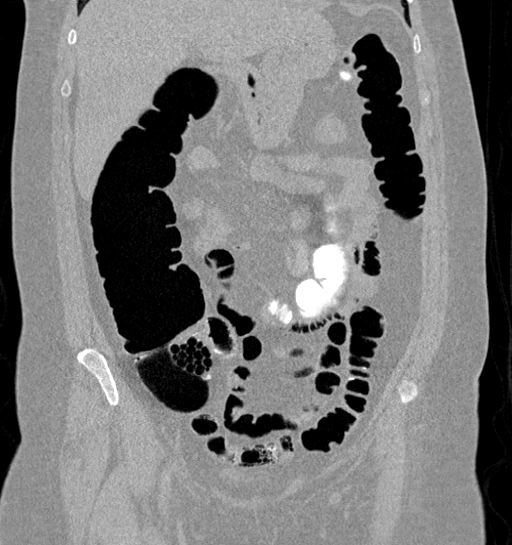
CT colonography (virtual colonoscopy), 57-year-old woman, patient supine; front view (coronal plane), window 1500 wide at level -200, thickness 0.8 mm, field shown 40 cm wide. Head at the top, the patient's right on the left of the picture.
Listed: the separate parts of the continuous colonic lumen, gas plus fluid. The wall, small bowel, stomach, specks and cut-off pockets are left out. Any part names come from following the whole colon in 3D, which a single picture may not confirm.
Positions are pixels; a box gives two corners and an outline is an SVG path.
The open lumen of the colon shows in 8 places.
1. Ascending colon running into the cecum, on the patient's right: outline M185 68L209 76L215 97L200 117L187 114L180 150L168 154L175 167L171 180L149 184L147 193L163 192L171 202L175 220L164 226L177 229L179 245L169 249L181 256L167 267L175 271L184 264L193 271L204 303L201 317L162 345L191 338L209 343L210 365L199 375L206 399L190 411L166 405L140 377L137 359L162 346L135 352L125 347L130 341L119 333L106 294L91 220L93 196L111 152L126 131L146 129L140 118L161 111L155 94Z; 6.0 cm wide; gas, with bright residue at its wall.
2. Transverse colon, on the patient's left: outline M327 244H340L348 253L346 256L351 265L346 274L348 278L344 282L343 292L339 296V304L314 317L294 315L290 322H282L268 314L266 308L270 301L284 303L294 315L298 314L300 307L296 301L297 287L304 280H321L315 276L313 253Z; 2.8 cm wide; about 85% fluid, tagged (900 HU), fluid at x1=279 y1=244 x2=351 y2=322.
3. Sigmoid colon, on the patient's left: outline M336 408L345 411L355 418L347 424L348 427L343 431L341 441L339 443L330 441L327 444L329 449L327 451L306 448L303 444L302 433L310 429H316L322 418H326L329 413H337Z; 2.0 cm wide; gas only.
4. Transverse colon, on the patient's left: x1=327 y1=221 x2=338 y2=236; 0.8 cm wide; fluid for the most part.
5. Sigmoid colon, on the patient's left: x1=345 y1=394 x2=365 y2=411; 1.1 cm wide; gas only.
6. Sigmoid colon, on the patient's left: x1=347 y1=379 x2=368 y2=393; 0.9 cm wide; gas-filled, no fluid.
7. Junction of the sigmoid and descending colon, on the patient's left: x1=350 y1=307 x2=381 y2=367; 2.0 cm wide; no fluid.
8. Descending colon running into the left colic (splenic) flexure, on the patient's left: outline M370 34L378 37L398 67L400 87L394 94L401 99L396 107L408 112L407 125L414 144V149L404 154L417 155L421 163L417 175L424 179V190L418 194L424 200L417 207L421 211L411 217L386 206L389 198L380 190L385 180L377 178L374 171L385 157L372 154V143L362 125L363 116L372 113L365 107L370 99L358 92L363 81L358 73L367 66L354 67L357 56L353 47Z; 3.3 cm wide; gas only.